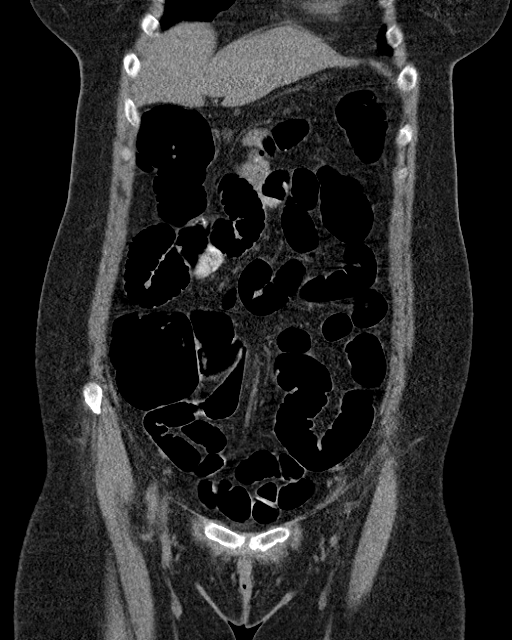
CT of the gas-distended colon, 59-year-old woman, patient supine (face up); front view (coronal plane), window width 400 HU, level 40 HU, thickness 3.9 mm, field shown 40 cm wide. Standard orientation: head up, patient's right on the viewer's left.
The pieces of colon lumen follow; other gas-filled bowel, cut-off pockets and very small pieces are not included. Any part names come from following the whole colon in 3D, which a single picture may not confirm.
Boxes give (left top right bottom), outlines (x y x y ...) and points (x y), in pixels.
8 separate pieces of colon lumen.
| Part | Side | Place | Width | Content |
| --- | --- | --- | --- | --- |
| ascending colon near the cecum | on the patient's right | (112 314 197 409) | 4.8 cm | gas only |
| transverse colon running into the hepatic flexure | on the patient's right | (139 106 213 223) | 3.3 cm | no fluid |
| cecum | on the patient's right | outline (197 314 207 316 223 315 227 318 228 326 232 333 231 339 227 344 227 351 230 353 230 356 227 360 220 360 218 365 211 368 209 364 210 352 197 336 194 326 194 317) | 2.4 cm | no fluid |
| transverse colon | near the midline | (274 121 306 146) | 1.6 cm | gas-filled, no fluid |
| sigmoid colon | on the patient's left | outline (283 355 305 356 327 373 330 387 322 391 325 401 312 416 304 418 311 423 307 429 321 455 323 438 344 414 345 397 353 391 370 396 372 415 365 434 347 455 326 468 305 466 277 434 282 404 288 395 300 389 297 385 286 389 279 383 279 359) | 2.4 cm | gas-filled, no fluid |
| transverse colon | on the patient's left | (318 168 371 242) | 3.1 cm | gas only |
| left colic (splenic) flexure running into the transverse colon | on the patient's left | outline (361 92 370 94 371 101 361 100 359 104 364 109 373 105 384 115 379 120 380 123 385 124 381 144 376 157 372 160 366 160 357 153 361 148 354 145 348 129 341 124 337 113 338 106 346 97) | 2.6 cm | gas only |
| sigmoid colon near the descending colon | on the patient's left | (347 335 383 384) | 2.5 cm | no fluid |